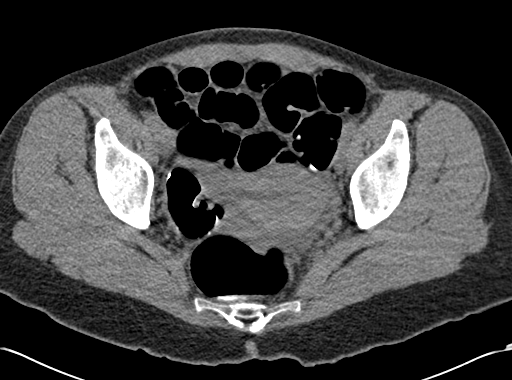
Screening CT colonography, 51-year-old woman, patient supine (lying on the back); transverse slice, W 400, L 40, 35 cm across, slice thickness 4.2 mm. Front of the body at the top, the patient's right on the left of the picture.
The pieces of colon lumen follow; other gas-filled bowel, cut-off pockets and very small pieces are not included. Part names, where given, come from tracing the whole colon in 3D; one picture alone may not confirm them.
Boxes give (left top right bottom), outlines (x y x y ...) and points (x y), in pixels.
The slice lies about 12 cm below the iliac crests. 5 separate pieces of colon lumen.
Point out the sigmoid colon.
On the patient's right, outline (176 171 187 173 198 185 199 189 190 202 191 207 194 210 201 210 205 214 211 212 214 216 213 221 204 230 196 234 187 233 181 228 170 206 168 181), 2.0 cm wide, gas-filled; some tagged residue lies along the wall; sigmoid colon near the rectum, near the midline, (192 239 282 294), 3.7 cm wide, no fluid; on the patient's left, (294 116 339 168), 1.8 cm wide, gas-filled; some tagged residue lies along the wall; on the patient's left, (318 71 362 111), 2.0 cm wide, no fluid.
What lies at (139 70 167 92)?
Cecum, 1.3 cm wide, filled with gas.
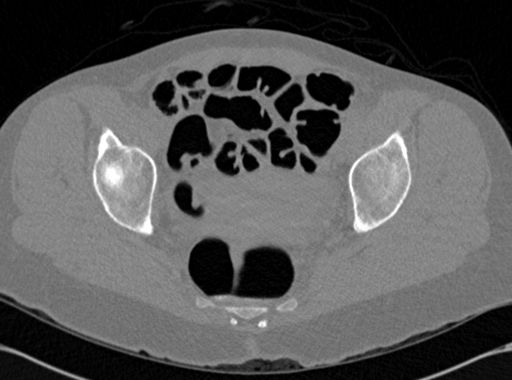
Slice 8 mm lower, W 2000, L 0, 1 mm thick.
The open lumen of the colon shows in 5 places.
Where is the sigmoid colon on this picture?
On the patient's right, outline (180 184 186 185 190 188 190 206 193 210 197 210 199 208 200 212 198 214 189 213 183 210 177 203 175 199 175 191 178 185), 1.1 cm wide, no fluid; on the patient's left, (297 110 339 155), 2.2 cm wide, gas-filled, no fluid; on the patient's left, (307 73 352 109), 1.9 cm wide, gas only.
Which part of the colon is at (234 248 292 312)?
Rectum near the sigmoid colon, 3.3 cm wide, about 15% fluid, about 130 HU, up to 12 mm deep, fluid at (234 296 271 312).
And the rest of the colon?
Upper rectum or lowest sigmoid colon, (189 240 232 294), 2.9 cm wide, filled with gas.
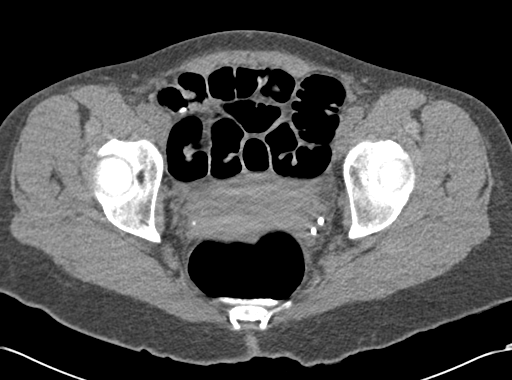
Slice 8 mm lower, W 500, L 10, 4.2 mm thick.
The open lumen of the colon shows in 2 places.
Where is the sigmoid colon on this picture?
On the patient's left, (293 76 342 141), 1.9 cm wide, filled with gas.
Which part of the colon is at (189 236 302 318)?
Rectum near the sigmoid colon, 4.6 cm wide, 15% of it is fluid, tagged (380 HU), up to 16 mm deep, fluid at (215 295 286 318).